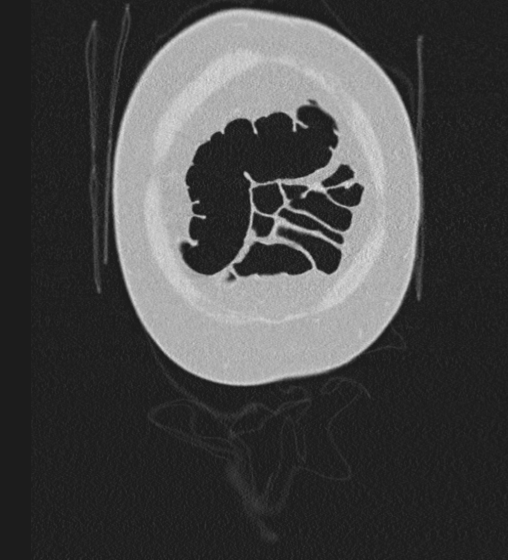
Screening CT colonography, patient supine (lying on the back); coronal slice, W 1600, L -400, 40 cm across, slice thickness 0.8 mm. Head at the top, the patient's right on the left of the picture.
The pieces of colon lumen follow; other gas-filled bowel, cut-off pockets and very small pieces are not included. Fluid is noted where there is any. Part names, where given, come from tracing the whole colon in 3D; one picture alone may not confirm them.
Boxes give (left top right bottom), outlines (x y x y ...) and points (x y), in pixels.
One piece of colon lumen.
1. Transverse colon, across the midline: outline (303 106 317 107 335 126 332 132 337 141 333 147 327 147 331 155 326 164 302 176 262 182 244 170 242 174 249 181 249 214 242 245 228 263 213 273 192 268 183 257 182 245 199 245 191 237 190 222 193 217 206 218 205 214 193 211 193 205 200 201 191 200 186 181 198 148 215 133 224 134 227 125 238 119 247 120 256 135 255 122 275 113 291 119 293 132 297 131 297 124 306 129 309 126 298 118); 4.2 cm wide.